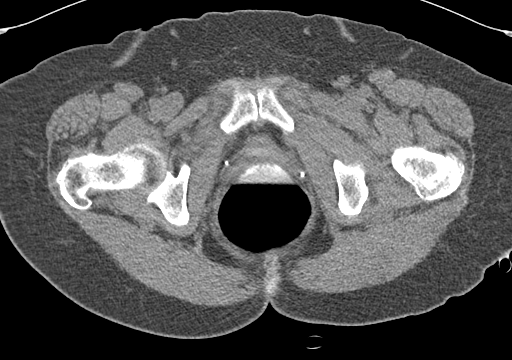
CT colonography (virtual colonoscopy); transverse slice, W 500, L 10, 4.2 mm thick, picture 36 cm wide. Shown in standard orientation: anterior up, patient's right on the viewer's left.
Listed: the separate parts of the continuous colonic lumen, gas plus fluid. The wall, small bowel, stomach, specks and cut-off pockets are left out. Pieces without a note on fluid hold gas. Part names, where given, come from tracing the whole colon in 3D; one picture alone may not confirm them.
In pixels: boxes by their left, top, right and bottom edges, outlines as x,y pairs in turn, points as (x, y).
The fluid lies against the anterior wall of the bowel, so the patient is prone (lying on the front).
The slice lies about 14 cm below the iliac crests. Colon lumen: one piece.
1. Rectum, near the midline: (l=219, t=163, r=308, b=248); 5.2 cm wide; 20% of it is fluid, about 170 HU, up to 18 mm deep, fluid at (l=236, t=163, r=298, b=187).